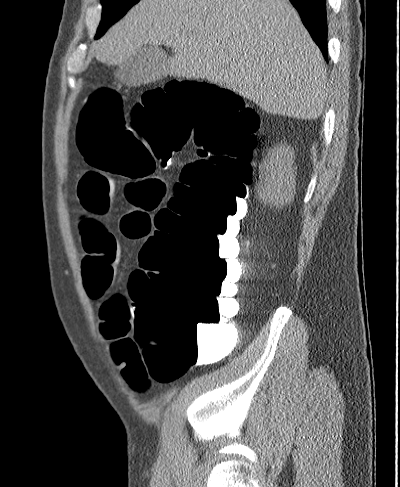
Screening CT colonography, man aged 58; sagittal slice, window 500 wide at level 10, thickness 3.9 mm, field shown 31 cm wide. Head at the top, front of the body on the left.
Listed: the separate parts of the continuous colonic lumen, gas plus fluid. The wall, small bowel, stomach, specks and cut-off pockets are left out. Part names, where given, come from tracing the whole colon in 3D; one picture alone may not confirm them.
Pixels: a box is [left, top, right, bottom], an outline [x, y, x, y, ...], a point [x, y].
Position: supine (face up), as the fluid layers on the back side.
The plane lies 10 cm right of the midline. The open lumen of the colon shows in 3 places.
1. Transverse colon: outline [104, 90, 118, 95, 122, 130, 129, 131, 148, 152, 154, 163, 149, 173, 129, 176, 86, 161, 88, 154, 81, 151, 77, 142, 78, 125, 92, 96]; 3.6 cm wide; filled with gas.
2. Ascending colon near the cecum: [129, 157, 249, 381]; 5.9 cm wide; fluid fills about 20%, tagged bright, near 1130 HU, fluid at [214, 197, 246, 321] and [194, 323, 236, 364].
3. Transverse colon running into the right colic (hepatic) flexure: [133, 81, 258, 161]; 4.0 cm wide; gas only.